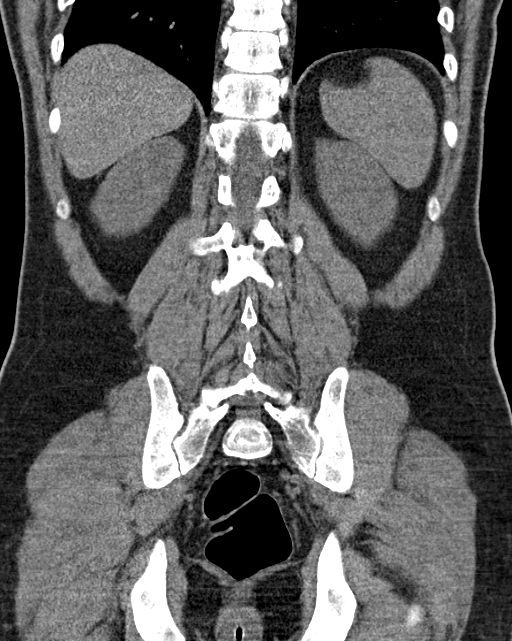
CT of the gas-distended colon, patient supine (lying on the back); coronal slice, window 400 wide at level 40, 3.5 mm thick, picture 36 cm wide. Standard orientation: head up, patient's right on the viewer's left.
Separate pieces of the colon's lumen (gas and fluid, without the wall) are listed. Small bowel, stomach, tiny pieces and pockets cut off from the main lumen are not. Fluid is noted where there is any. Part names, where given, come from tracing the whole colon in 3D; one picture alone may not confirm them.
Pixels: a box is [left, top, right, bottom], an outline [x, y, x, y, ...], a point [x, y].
2 separate pieces of colon lumen.
Upper rectum or lowest sigmoid colon, near the midline, at outline [231, 472, 243, 472, 253, 476, 257, 480, 257, 488, 254, 493, 239, 502, 235, 507, 221, 512, 215, 517, 210, 517, 205, 508, 207, 498, 215, 484, 224, 475]: 2.1 cm wide. Rectum, near the midline, at outline [261, 496, 269, 497, 276, 505, 290, 549, 278, 561, 260, 566, 247, 576, 235, 577, 214, 562, 207, 555, 207, 549, 212, 541, 228, 535, 235, 528, 233, 523, 216, 526]: 3.8 cm wide.